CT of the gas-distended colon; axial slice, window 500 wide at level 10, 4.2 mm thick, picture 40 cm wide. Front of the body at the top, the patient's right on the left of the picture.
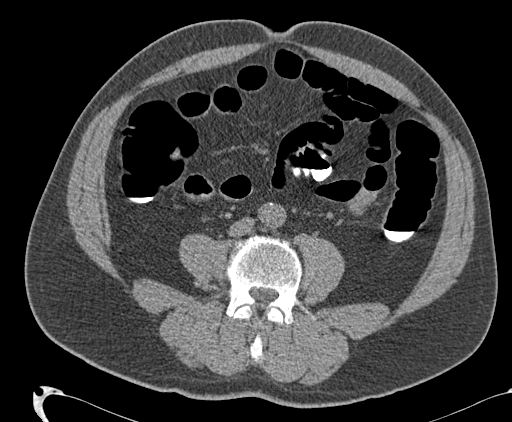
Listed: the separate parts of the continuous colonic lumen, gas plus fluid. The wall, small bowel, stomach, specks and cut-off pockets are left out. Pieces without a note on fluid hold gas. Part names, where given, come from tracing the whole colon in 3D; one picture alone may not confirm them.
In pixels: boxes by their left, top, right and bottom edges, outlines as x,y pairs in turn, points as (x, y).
Position: supine, as the fluid layers on the posterior side.
Height: about 2 cm above the top of the iliac crests. Colon lumen: 3 pieces.
| Part | Side | Place | Width | Content |
| --- | --- | --- | --- | --- |
| ascending colon | on the patient's right | outline (153,103,166,105,186,123,194,132,196,142,191,151,185,153,176,141,167,153,167,159,171,164,180,163,179,173,167,183,147,182,154,192,149,200,136,201,125,190,124,177,142,183,147,181,124,163,124,142,139,134,125,130,138,129,137,124,130,123,132,115,142,106) | 3.3 cm | under 5% fluid, tagged (820 HU), up to 5 mm deep, fluid at (l=132, t=196, r=150, b=201) |
| sigmoid colon | on the patient's left | outline (307,148,326,162,330,168,329,174,320,181,309,172,298,171,295,168,302,167,296,160,305,155) | 1.5 cm | about 45% fluid, tagged bright, near 1010 HU, fluid at (l=297, t=166, r=330, b=181) |
| descending colon | on the patient's left | outline (407,121,425,128,436,139,436,155,427,157,428,162,434,165,435,181,423,219,403,240,391,240,386,233,386,224,396,194,401,190,397,183,396,161,403,150,397,145,397,133,399,126) | 2.9 cm | 5% of it is fluid, contrast-tagged, about 890 HU, up to 10 mm deep, fluid at (l=386, t=228, r=412, b=240) |